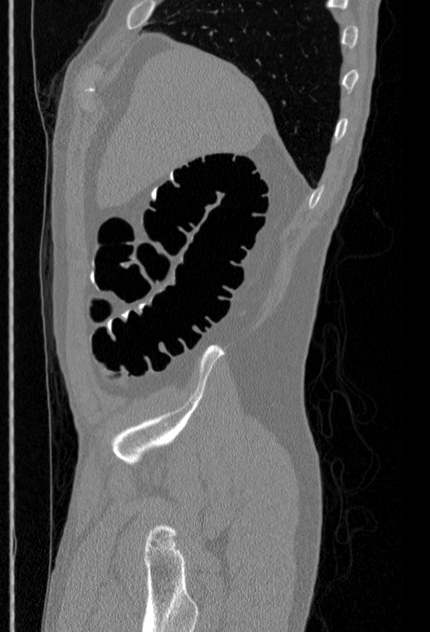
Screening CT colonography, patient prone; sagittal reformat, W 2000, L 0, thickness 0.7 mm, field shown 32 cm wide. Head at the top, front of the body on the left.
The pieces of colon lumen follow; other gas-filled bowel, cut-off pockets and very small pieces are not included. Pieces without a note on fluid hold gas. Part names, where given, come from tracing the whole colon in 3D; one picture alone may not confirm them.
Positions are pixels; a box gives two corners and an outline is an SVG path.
The plane lies 11 cm right of the midline. 3 separate pieces of colon lumen.
1. Stretch from the right colic (hepatic) flexure to the upper cecum or lowest ascending colon: outline M213 154H232V162L247 157L255 167L250 173H258L267 188L260 195L267 197L264 213L250 214L264 218L252 246L240 245L243 258L229 260L241 267V283L221 286L231 296L216 298L229 301L228 309L216 321L205 315L210 326L203 331L191 326L200 334L191 347L178 337L183 351L173 355L163 341L157 343L169 357L162 369L155 370L144 354L143 373L129 374L123 364L110 369L90 352V336L105 328L115 342L114 319L125 324L126 311L141 316L140 304L150 307L156 294L176 284L177 266L226 193L214 191L215 201L203 207L196 224L188 222L189 231L176 226L185 242L173 255L149 236L145 212L156 210L150 203L164 183L181 186L174 170L199 157L204 163Z; 3.5 cm wide; a little fluid, tagged (830 HU), up to 4 mm deep, fluid at x1=139 y1=304 x2=144 y2=311.
2. Transverse colon: outline M112 218L125 221L133 235V240L121 243L132 246L127 256L129 259L118 264L126 270L131 265H137L139 273L150 286L145 295L130 302L111 289L95 287L90 276L92 260L103 245L98 241L99 230L101 225Z; 2.3 cm wide; fluid fills about 5%, tagged (400 HU), fluid at x1=90 y1=259 x2=98 y2=287.
3. Transverse colon: outline M142 244H148L152 246L158 255L163 256L167 259L169 263L168 269L163 278H156L154 280L146 271L145 266L137 256L138 247Z; 1.7 cm wide.